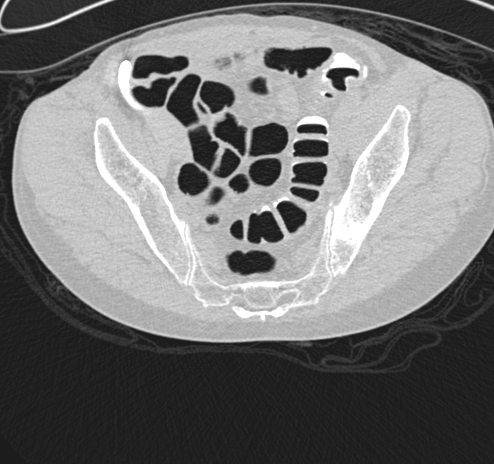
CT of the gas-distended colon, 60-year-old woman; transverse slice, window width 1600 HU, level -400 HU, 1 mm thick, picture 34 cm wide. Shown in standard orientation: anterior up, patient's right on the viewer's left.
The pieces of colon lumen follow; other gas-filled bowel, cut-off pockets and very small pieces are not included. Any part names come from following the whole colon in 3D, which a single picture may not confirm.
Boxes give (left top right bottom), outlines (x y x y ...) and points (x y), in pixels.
Patient prone (face down): fluid settles along the front wall.
Height: about 9 cm below the iliac crests. 9 separate pieces of colon lumen.
1. Rectosigmoid region, near the midline: (228 251 273 273); 1.4 cm wide; gas only.
2. Sigmoid colon, near the midline: (231 221 242 238); 0.8 cm wide; no fluid.
3. Sigmoid colon, near the midline: (248 207 282 242); 1.5 cm wide; a trace of fluid.
4. Sigmoid colon, near the midline: outline (282 202 289 202 305 213 305 219 303 222 293 231 289 231 283 217 277 208 277 206); 1.3 cm wide; gas, with bright residue at its wall.
5. Sigmoid colon, on the patient's left: (291 187 317 200); 0.7 cm wide; gas only.
6. Sigmoid colon, on the patient's left: (292 163 326 184); 1.4 cm wide; filled with gas.
7. Sigmoid colon, on the patient's left: (294 140 327 155); 1.1 cm wide; filled with gas.
8. Sigmoid colon, on the patient's left: (298 118 325 133); 1.0 cm wide; 45% of it is fluid, tagged bright, near 1010 HU, up to 6 mm deep, fluid at (300 118 325 126).
9. Sigmoid colon, on the patient's left: outline (339 53 347 55 360 67 357 75 348 74 342 78 345 87 344 89 339 89 335 87 333 80 327 76 330 70 330 66 334 61 334 57); 1.4 cm wide; fluid fills about 50%, tagged (1070 HU), fluid at (330 53 360 74).